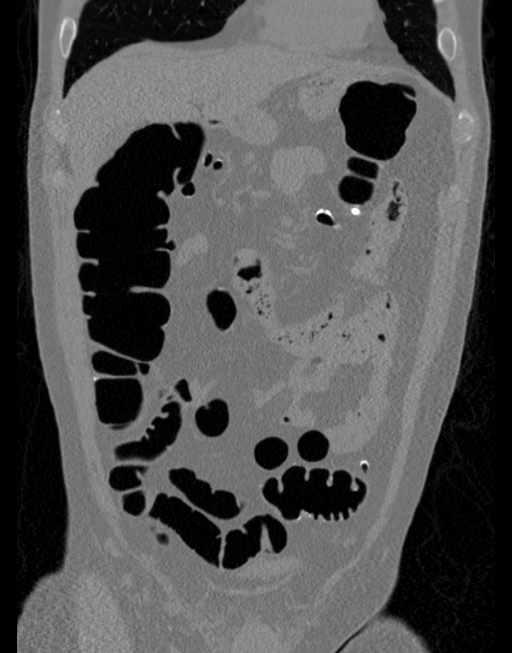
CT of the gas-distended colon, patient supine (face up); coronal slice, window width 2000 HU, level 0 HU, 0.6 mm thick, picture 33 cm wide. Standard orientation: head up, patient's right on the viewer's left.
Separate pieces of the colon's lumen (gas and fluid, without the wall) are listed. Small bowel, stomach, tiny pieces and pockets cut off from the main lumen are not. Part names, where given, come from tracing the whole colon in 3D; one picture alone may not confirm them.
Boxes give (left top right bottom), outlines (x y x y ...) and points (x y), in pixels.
8 separate pieces of colon lumen.
| Part | Side | Place | Width | Content |
| --- | --- | --- | --- | --- |
| stretch from the hepatic flexure to the cecum-ascending junction | on the patient's right | outline (154 124 169 126 177 140 176 124 196 125 202 141 190 178 180 183 176 166 170 193 155 194 168 217 154 227 164 228 164 242 173 245 154 248 168 255 167 279 159 287 128 287 132 293 157 293 169 306 159 326 158 354 141 360 90 335 92 316 84 311 84 297 97 293 83 289 79 273 84 263 97 266 99 260 79 254 78 233 90 230 78 229 74 214 84 192 99 186 102 167 135 131) | 4.6 cm | gas only |
| cecum | on the patient's right | (92 352 136 374) | 1.2 cm | gas-filled, no fluid |
| cecum | on the patient's right | (96 378 141 422) | 2.7 cm | gas-filled, no fluid |
| transverse colon | near the midline | (207 291 235 329) | 1.6 cm | no fluid |
| sigmoid colon | on the patient's left | (263 467 364 518) | 2.0 cm | gas only |
| splenic flexure running into the transverse colon | on the patient's left | (339 81 415 159) | 4.0 cm | gas only |
| transverse colon | on the patient's left | (340 177 371 203) | 1.6 cm | filled with gas |
| transverse colon | on the patient's left | outline (351 159 360 159 370 162 371 164 374 164 376 167 374 175 375 176 373 178 372 176 362 175 349 168 348 164) | 0.9 cm | gas-filled, no fluid |